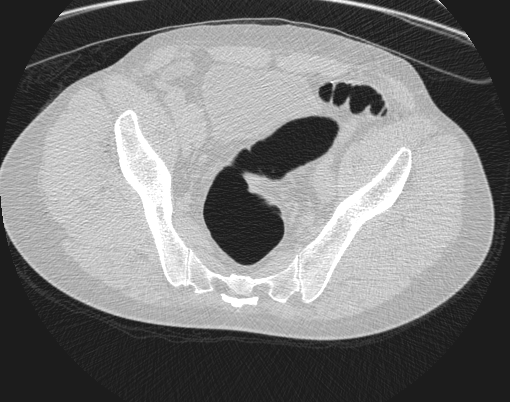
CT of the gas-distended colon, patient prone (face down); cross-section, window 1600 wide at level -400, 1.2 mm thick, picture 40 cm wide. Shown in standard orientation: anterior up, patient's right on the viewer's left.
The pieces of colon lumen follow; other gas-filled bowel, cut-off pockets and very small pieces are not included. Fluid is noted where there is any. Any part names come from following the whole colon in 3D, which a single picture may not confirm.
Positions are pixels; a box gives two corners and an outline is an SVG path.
The slice lies about 9 cm below the top of the iliac crests. 3 separate pieces of colon lumen.
| Part | Side | Place | Width |
| --- | --- | --- | --- |
| stretch from the rectum to the sigmoid colon | across the midline | outline M308 117L335 122L336 133L326 151L291 167L279 178L260 169H246L239 174L249 193L268 207L277 208L272 212H279L276 213L283 227L281 238L261 258L241 263L213 238L204 218L207 195L219 173L234 166L239 153L250 152L257 142L287 123Z | 4.8 cm |
| sigmoid colon | on the patient's left | x1=319 y1=83 x2=331 y2=100 | 0.9 cm |
| sigmoid colon | on the patient's left | outline M340 83L346 85L349 84L351 87L368 86L374 90L376 94L380 95V100L383 104L377 113L372 112L370 103L365 105L358 112H352L350 107L351 96L349 94L342 103L338 105L334 103V91Z | 1.6 cm |
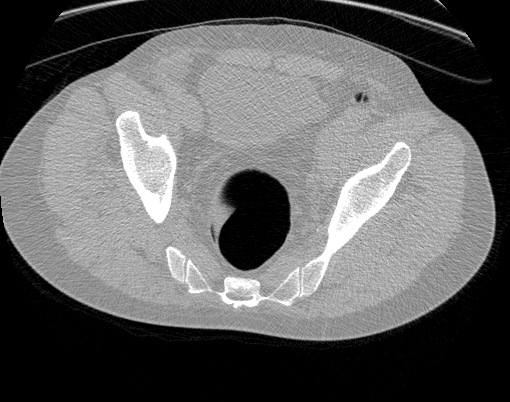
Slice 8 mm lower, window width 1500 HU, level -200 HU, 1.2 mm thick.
One piece of colon lumen.
| Part | Side | Place | Width |
| --- | --- | --- | --- |
| rectum | near the midline | x1=219 y1=171 x2=289 y2=269 | 4.5 cm |
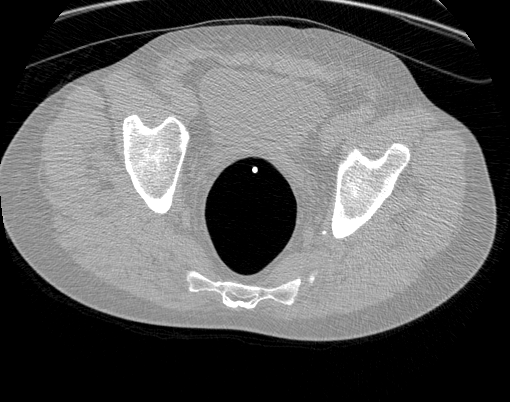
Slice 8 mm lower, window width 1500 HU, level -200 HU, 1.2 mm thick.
Colon lumen: one piece.
| Part | Side | Place | Width | Content |
| --- | --- | --- | --- | --- |
| rectum | near the midline | x1=205 y1=158 x2=296 y2=274 | 7.0 cm | gas, with bright residue at its wall |